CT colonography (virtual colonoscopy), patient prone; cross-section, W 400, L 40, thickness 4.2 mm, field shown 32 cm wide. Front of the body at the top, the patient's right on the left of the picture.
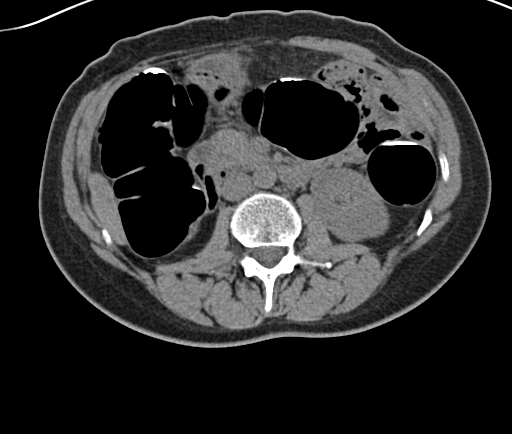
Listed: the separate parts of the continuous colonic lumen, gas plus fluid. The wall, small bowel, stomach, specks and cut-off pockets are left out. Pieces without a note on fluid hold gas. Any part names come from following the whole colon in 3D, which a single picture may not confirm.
Boxes give (left top right bottom), outlines (x y x y ...) and points (x y), in pixels.
Height: about 7 cm above the iliac crests. 4 separate pieces of colon lumen.
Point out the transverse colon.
Stretch from the transverse colon to the ascending colon, on the patient's right, outline (150 68 165 72 171 87 168 102 173 110 178 111 176 93 182 89 190 109 198 116 195 133 186 141 179 141 172 114 154 118 148 127 165 133 170 145 166 149 168 157 183 163 190 179 188 186 200 192 204 204 187 221 181 239 167 251 153 255 135 249 120 211 122 203 141 200 149 193 119 196 115 186 158 163 144 162 110 175 103 164 101 140 117 92), 3.6 cm wide, under 5% fluid, tagged (700 HU), up to 6 mm deep, fluid at (143 68 165 76); near the midline, (247 94 260 119), 0.8 cm wide; near the midline, (262 78 356 157), 4.3 cm wide, under 5% fluid, tagged bright, near 470 HU, up to 3 mm deep, fluid at (280 78 302 82).
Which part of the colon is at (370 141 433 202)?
Descending colon, 3.7 cm wide, fluid fills about 5%, tagged (600 HU), up to 4 mm deep, fluid at (385 141 416 146).
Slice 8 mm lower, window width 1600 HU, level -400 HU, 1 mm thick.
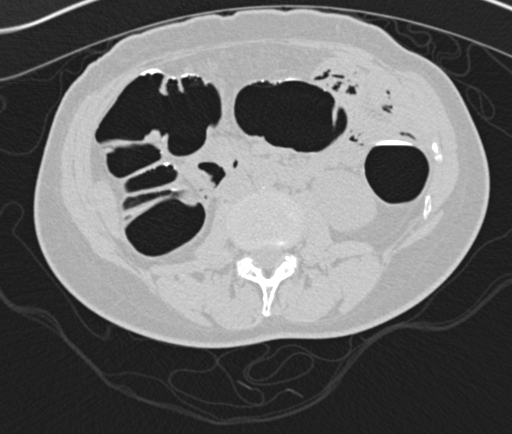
Colon lumen: 7 pieces.
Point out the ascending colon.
Hepatic flexure running into the ascending colon, on the patient's right, (124 191 170 207), 0.5 cm wide; on the patient's right, (126 199 204 255), 2.9 cm wide.
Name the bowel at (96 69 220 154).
Transverse colon near the hepatic flexure, 3.0 cm wide, a little fluid, contrast-tagged, about 620 HU, up to 4 mm deep, fluid at (139 69 161 75) and (182 73 194 78).
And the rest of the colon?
Transverse colon running into the hepatic flexure, on the patient's right, (107 145 159 176), 1.6 cm wide.
Hepatic flexure, on the patient's right, outline (170 165 175 172 175 176 172 180 159 185 139 188 135 190 128 190 126 184 130 179 137 177 147 171 155 170 159 166 167 167), 1.1 cm wide.
Transverse colon, near the midline, (235 78 345 151), 4.1 cm wide.
Descending colon, on the patient's left, (365 140 427 202), 3.7 cm wide, 5% of it is fluid, tagged bright, near 890 HU, up to 4 mm deep, fluid at (375 140 412 146).
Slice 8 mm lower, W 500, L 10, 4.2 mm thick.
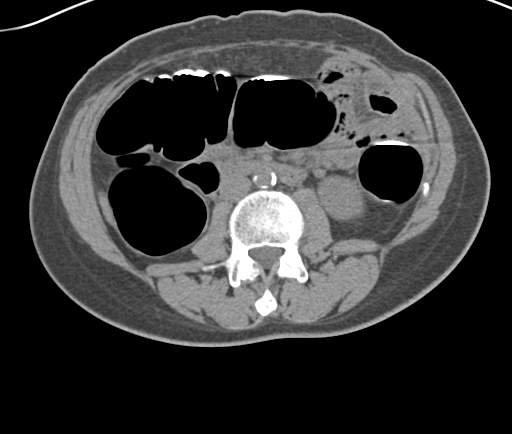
5 separate pieces of colon lumen.
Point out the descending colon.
On the patient's left, (360 141 420 198), 3.5 cm wide, fluid fills about 5%, tagged (730 HU), up to 4 mm deep, fluid at (376 141 408 146).
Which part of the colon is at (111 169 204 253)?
Ascending colon near the hepatic flexure, 4.6 cm wide.
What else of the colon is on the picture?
Transverse colon near the hepatic flexure, on the patient's right, (98 70 234 159), 4.4 cm wide, a little fluid, contrast-tagged, about 700 HU, fluid at (159 70 207 82).
Transverse colon running into the hepatic flexure, on the patient's right, (120 155 144 163), 0.5 cm wide.
Transverse colon, near the midline, (234 76 333 147), 4.0 cm wide, under 5% fluid, tagged (730 HU), up to 4 mm deep, fluid at (253 76 289 82).